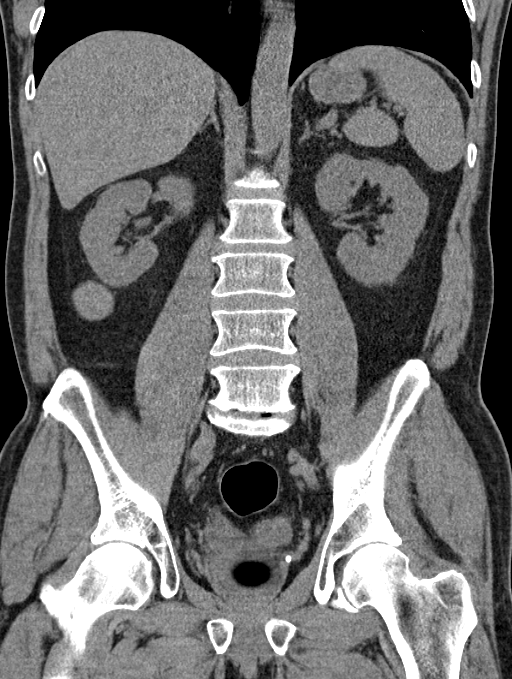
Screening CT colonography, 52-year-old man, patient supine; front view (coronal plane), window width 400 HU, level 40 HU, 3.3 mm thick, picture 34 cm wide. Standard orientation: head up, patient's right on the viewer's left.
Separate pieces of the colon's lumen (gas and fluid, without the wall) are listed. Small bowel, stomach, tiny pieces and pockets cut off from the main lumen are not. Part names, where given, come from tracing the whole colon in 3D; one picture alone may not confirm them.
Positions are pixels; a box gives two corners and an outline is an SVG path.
The open lumen of the colon shows in one place.
1. Rectosigmoid region, near the midline: x1=222 y1=464 x2=275 y2=513; 3.0 cm wide; gas-filled, no fluid.